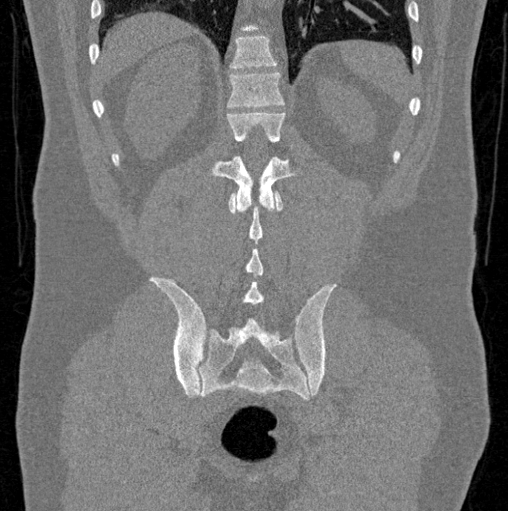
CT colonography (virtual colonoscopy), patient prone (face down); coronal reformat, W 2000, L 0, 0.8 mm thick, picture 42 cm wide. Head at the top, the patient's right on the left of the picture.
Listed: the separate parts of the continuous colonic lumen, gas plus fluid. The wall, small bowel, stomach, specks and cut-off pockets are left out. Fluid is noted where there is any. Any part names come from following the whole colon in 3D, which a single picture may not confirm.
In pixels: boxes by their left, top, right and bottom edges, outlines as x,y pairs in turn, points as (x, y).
One piece of colon lumen.
1. Rectum, near the midline: (l=222, t=407, r=275, b=460); 3.6 cm wide.